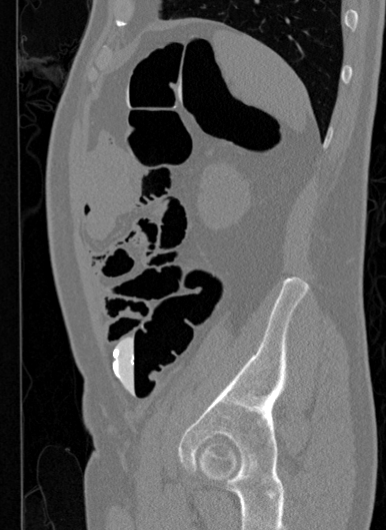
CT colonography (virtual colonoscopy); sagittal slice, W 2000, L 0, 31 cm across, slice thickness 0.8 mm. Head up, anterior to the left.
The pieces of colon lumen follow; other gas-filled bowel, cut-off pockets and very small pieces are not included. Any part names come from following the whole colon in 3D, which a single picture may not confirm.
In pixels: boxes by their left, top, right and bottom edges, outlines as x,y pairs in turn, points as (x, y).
The fluid lies against the front wall of the bowel, so the patient is prone (face down).
The plane lies 9 cm left of the midline. Colon lumen: 4 pieces.
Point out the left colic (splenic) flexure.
(l=130, t=43, r=182, b=106), 3.0 cm wide, gas-filled; some tagged residue lies along the wall; descending colon running into the left colic (splenic) flexure, outline (199,39,211,47,230,95,276,121,279,139,272,147,248,149,207,133,184,106,185,53,187,45), 3.6 cm wide, gas, with bright residue at its wall.
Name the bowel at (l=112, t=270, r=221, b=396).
Sigmoid colon near the descending colon, 3.3 cm wide, 20% of it is fluid, contrast-tagged, about 570 HU, up to 19 mm deep, fluid at (l=112, t=336, r=135, b=393).
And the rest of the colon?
Transverse colon near the left colic (splenic) flexure, (l=128, t=110, r=191, b=165), 4.1 cm wide, gas-filled, no fluid.